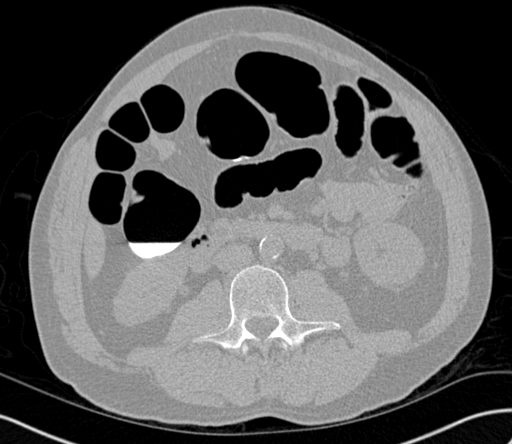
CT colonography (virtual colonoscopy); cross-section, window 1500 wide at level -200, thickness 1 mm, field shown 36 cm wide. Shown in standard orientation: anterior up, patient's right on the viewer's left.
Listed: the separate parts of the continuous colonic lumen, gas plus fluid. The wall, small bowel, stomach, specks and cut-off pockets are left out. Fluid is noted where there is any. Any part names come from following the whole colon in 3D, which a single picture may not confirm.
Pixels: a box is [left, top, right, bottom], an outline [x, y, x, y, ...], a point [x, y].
Position: supine, as the fluid layers on the back side.
The slice lies about 5 cm above the iliac crests. Colon lumen: 5 pieces.
1. Ascending colon near the hepatic flexure, on the patient's right: [124, 171, 199, 260]; 4.1 cm wide; fluid fills about 15%, contrast-tagged, about 1080 HU, up to 14 mm deep, fluid at [129, 241, 179, 260].
2. Transverse colon, near the midline: [197, 89, 268, 158]; 4.0 cm wide; gas-filled; some tagged residue lies along the wall.
3. Transverse colon, near the midline: [235, 52, 328, 137]; 4.0 cm wide.
4. Descending colon, on the patient's left: [371, 117, 418, 166]; 2.5 cm wide.
5. Descending colon, on the patient's left: [407, 164, 421, 175]; 0.7 cm wide.